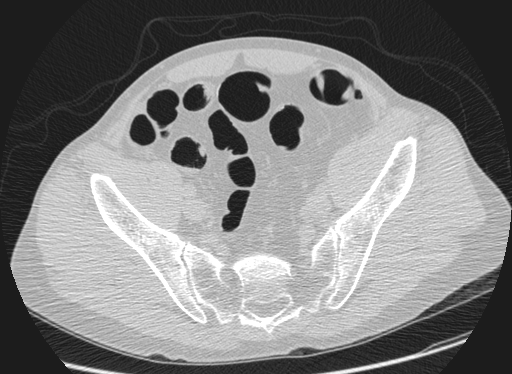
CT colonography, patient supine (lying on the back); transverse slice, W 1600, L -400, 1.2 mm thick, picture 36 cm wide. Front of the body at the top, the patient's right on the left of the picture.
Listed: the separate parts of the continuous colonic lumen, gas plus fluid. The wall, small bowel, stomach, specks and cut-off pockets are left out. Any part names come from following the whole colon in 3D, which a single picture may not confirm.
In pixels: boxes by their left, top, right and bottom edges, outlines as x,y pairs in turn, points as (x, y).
Level: about 8 cm below the top of the iliac crests. Colon lumen: 4 pieces.
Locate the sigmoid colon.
Near the midline, (l=219, t=72, r=269, b=120), 2.7 cm wide, filled with gas; on the patient's left, (l=270, t=106, r=302, b=148), 1.9 cm wide, gas only; on the patient's left, outline (325,70,336,71,349,81,340,95,340,99,343,101,342,103,329,103,323,99,315,97,312,93,310,84,314,79,316,87,321,96,323,98,324,97,325,74,323,71), 1.5 cm wide, gas only.
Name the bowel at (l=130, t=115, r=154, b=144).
Cecum, 1.6 cm wide, gas only.